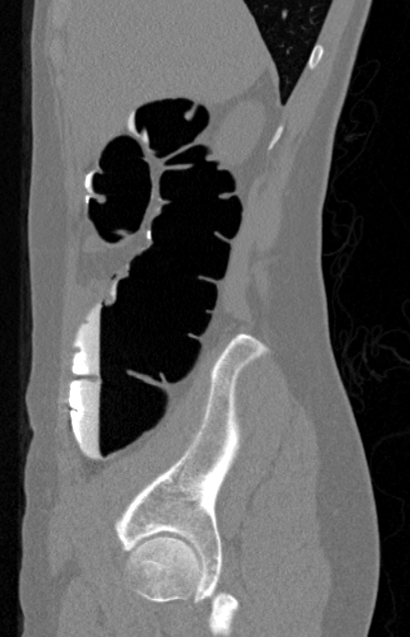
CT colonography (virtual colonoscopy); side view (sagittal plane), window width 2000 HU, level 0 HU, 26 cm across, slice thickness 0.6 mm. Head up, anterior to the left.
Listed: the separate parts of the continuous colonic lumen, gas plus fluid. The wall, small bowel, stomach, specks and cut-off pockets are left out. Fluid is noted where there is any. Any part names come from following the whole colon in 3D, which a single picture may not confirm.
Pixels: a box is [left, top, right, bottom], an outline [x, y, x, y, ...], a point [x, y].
The fluid lies against the anterior wall of the bowel, so the patient is prone.
The plane lies 8 cm right of the midline. 3 separate pieces of colon lumen.
1. Stretch from the ascending colon to the cecum: outline [198, 145, 205, 147, 206, 161, 233, 179, 233, 191, 217, 196, 236, 196, 241, 206, 231, 238, 213, 231, 229, 244, 223, 276, 196, 277, 215, 285, 213, 308, 204, 310, 210, 318, 199, 335, 186, 333, 200, 346, 175, 382, 160, 370, 160, 380, 125, 370, 164, 393, 162, 415, 123, 447, 90, 457, 75, 439, 68, 402, 69, 384, 83, 377, 72, 370, 78, 325, 96, 304, 116, 302, 113, 281, 128, 277, 128, 264, 154, 243, 147, 231, 162, 213, 158, 207, 171, 202, 160, 194, 162, 174, 194, 166, 166, 161]; 5.2 cm wide; fluid fills about 15%, tagged bright, near 670 HU, up to 23 mm deep, fluid at [147, 229, 152, 239], [110, 280, 119, 298] and [68, 303, 103, 457].
2. Transverse colon: [85, 136, 150, 242]; 3.0 cm wide; about 5% fluid, tagged (770 HU), up to 7 mm deep, fluid at [85, 173, 95, 194].
3. Right colic (hepatic) flexure: outline [165, 99, 186, 99, 192, 102, 183, 112, 186, 121, 193, 119, 199, 106, 205, 109, 208, 119, 207, 124, 191, 141, 173, 152, 157, 157, 157, 151, 143, 140, 147, 128, 143, 126, 136, 134, 132, 133, 128, 127, 128, 118, 132, 111]; 2.6 cm wide; about 10% fluid, tagged (560 HU), up to 6 mm deep, fluid at [128, 111, 137, 134] and [143, 132, 149, 143].